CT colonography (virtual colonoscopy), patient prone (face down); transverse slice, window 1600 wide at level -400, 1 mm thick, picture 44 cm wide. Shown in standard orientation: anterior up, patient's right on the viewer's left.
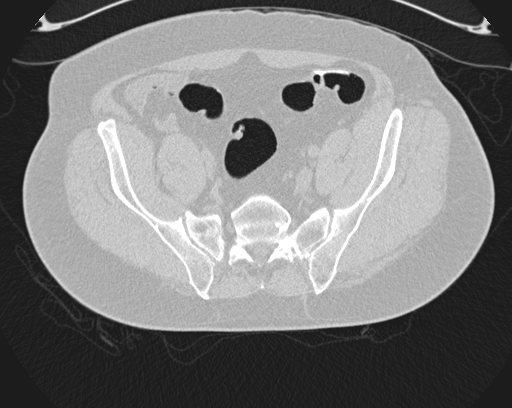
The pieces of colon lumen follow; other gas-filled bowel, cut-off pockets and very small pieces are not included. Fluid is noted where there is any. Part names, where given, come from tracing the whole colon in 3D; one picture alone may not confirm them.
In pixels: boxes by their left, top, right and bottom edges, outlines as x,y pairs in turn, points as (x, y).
The slice lies about 7 cm below the top of the iliac crests. 4 separate pieces of colon lumen.
1. Loop of colon, on the patient's right: (l=179, t=84, r=222, b=117); 2.2 cm wide.
2. Loop of colon, near the midline: (l=225, t=119, r=276, b=177); 2.9 cm wide.
3. Loop of colon, on the patient's left: (l=282, t=83, r=314, b=110); 2.2 cm wide.
4. Loop of colon, on the patient's left: (l=324, t=74, r=363, b=102); 2.0 cm wide; gas-filled; some tagged residue lies along the wall.